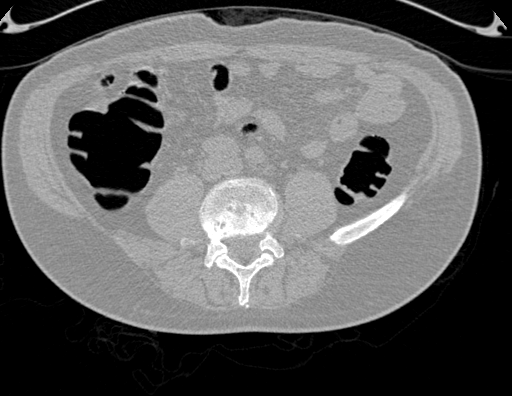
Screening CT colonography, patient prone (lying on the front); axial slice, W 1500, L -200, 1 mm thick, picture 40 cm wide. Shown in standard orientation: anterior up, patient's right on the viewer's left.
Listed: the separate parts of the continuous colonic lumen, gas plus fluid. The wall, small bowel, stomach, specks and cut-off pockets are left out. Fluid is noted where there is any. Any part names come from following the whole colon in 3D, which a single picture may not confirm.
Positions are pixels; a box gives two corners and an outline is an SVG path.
Level: at the top of the iliac crests. Colon lumen: 6 pieces.
1. Cecum near the ascending colon, on the patient's right: x1=68 y1=98 x2=162 y2=191; 4.5 cm wide.
2. Ascending colon, on the patient's right: x1=96 y1=194 x2=126 y2=208; 1.0 cm wide.
3. Cecum, on the patient's right: x1=126 y1=87 x2=156 y2=101; 0.7 cm wide.
4. Cecum, on the patient's right: x1=137 y1=71 x2=156 y2=85; 0.7 cm wide.
5. Descending colon, on the patient's left: x1=335 y1=188 x2=353 y2=204; 0.8 cm wide.
6. Sigmoid-descending junction, on the patient's left: outline M375 136L382 138L388 145L387 154L383 158L390 170L386 174L378 170L374 173L376 177L384 179V182L379 188L370 183L368 188L375 193L369 196L362 190L354 191L342 183L341 178L353 152L370 153L373 151L361 142L367 137Z; 2.3 cm wide.